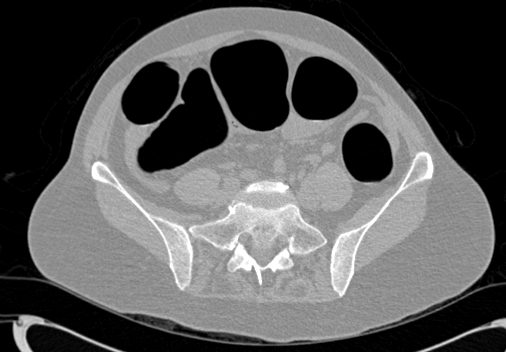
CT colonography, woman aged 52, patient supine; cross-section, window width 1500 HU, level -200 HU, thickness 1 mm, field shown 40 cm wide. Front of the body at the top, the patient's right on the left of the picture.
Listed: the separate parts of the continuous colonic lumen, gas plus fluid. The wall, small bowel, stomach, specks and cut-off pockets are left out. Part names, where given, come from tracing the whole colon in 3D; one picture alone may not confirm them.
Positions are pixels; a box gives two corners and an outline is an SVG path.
Height: about 4 cm below the iliac crests. The open lumen of the colon shows in 5 places.
1. Transverse colon, on the patient's right: x1=122 y1=62 x2=178 y2=123; 3.6 cm wide; gas only.
2. Ascending colon, on the patient's right: outline M196 69L208 75L224 116L226 135L218 144L178 165L152 171L143 169L138 161L139 149L171 111L185 103L182 91L189 74Z; 4.0 cm wide; filled with gas.
3. Cecum, near the midline: x1=211 y1=40 x2=288 y2=130; 5.4 cm wide; gas-filled, no fluid.
4. Transverse colon, on the patient's left: x1=292 y1=57 x2=356 y2=119; 4.5 cm wide; gas only.
5. Junction of the sigmoid and descending colon, on the patient's left: x1=343 y1=123 x2=391 y2=180; 3.7 cm wide; no fluid.
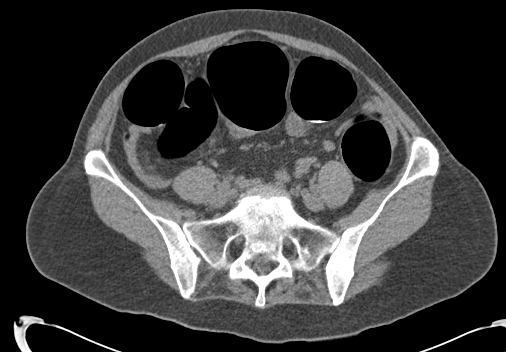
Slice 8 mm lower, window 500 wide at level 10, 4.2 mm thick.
5 separate pieces of colon lumen.
1. Transverse colon, on the patient's right: x1=123 y1=61 x2=182 y2=125; 4.0 cm wide; filled with gas.
2. Ascending colon, on the patient's right: outline M196 83L204 84L209 94L215 112L214 122L208 133L195 145L179 154H170L162 146L164 134L168 130V124L182 109L192 110L186 96L188 88Z; 2.7 cm wide; no fluid.
3. Cecum, near the midline: x1=208 y1=43 x2=287 y2=129; 5.7 cm wide; no fluid.
4. Transverse colon, on the patient's left: x1=292 y1=59 x2=350 y2=119; 4.1 cm wide; gas only.
5. Junction of the sigmoid and descending colon, on the patient's left: x1=343 y1=122 x2=389 y2=178; 3.6 cm wide; gas only.
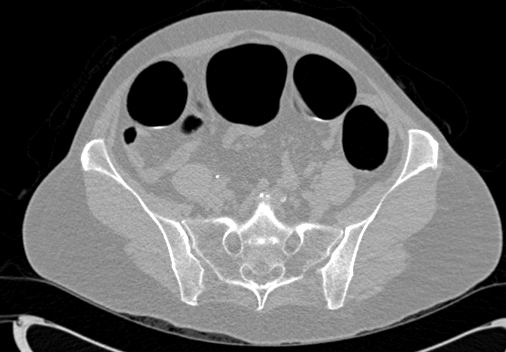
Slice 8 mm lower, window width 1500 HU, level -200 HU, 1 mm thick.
Colon lumen: 5 pieces.
1. Transverse colon, on the patient's right: x1=127 y1=61 x2=186 y2=125; 4.4 cm wide; filled with gas.
2. Ascending colon, on the patient's right: x1=183 y1=116 x2=201 y2=131; 0.9 cm wide; gas only.
3. Cecum, near the midline: x1=206 y1=44 x2=286 y2=125; 5.8 cm wide; gas-filled, no fluid.
4. Transverse colon, on the patient's left: x1=294 y1=55 x2=355 y2=118; 4.0 cm wide; gas-filled; some tagged residue lies along the wall.
5. Junction of the sigmoid and descending colon, on the patient's left: x1=343 y1=105 x2=387 y2=169; 3.5 cm wide; no fluid.